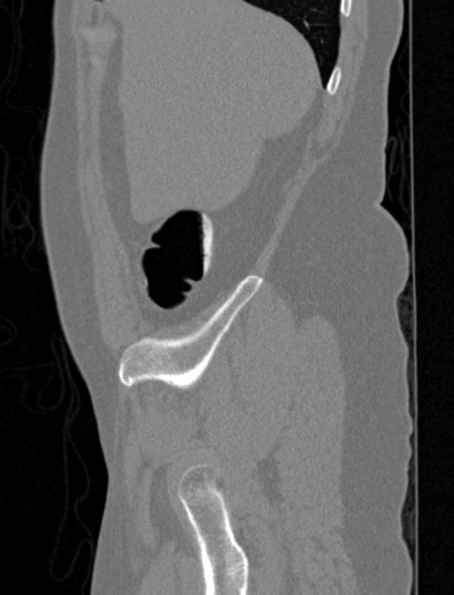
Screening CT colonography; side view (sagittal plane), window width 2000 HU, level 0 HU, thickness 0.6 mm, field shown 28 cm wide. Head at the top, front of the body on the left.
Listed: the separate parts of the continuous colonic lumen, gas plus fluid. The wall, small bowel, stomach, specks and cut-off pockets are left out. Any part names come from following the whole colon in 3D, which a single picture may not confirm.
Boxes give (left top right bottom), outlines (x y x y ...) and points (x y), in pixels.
The fluid lies against the back wall of the bowel, so the patient is supine (face up).
The plane lies 8 cm right of the midline. Colon lumen: one piece.
Stretch from the right colic (hepatic) flexure to the cecum-ascending junction at (143 210 212 308): 3.1 cm wide, fluid fills about 15%, tagged bright, near 570 HU, up to 9 mm deep, fluid at (198 213 212 275).